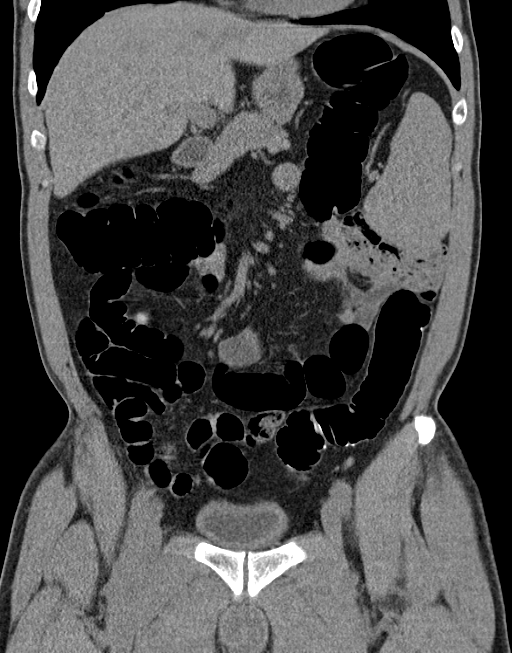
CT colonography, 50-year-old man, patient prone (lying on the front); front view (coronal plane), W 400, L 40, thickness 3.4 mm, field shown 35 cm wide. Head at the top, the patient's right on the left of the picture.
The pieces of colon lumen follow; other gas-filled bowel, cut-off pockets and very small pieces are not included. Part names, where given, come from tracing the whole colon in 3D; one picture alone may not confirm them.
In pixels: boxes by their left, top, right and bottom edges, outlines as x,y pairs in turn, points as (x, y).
Colon lumen: 6 pieces.
Transverse colon, on the patient's right, at (l=57, t=199, r=214, b=272): 2.9 cm wide, gas only. Sigmoid colon, near the midline, at (l=205, t=445, r=246, b=486): 2.3 cm wide, gas-filled, no fluid. Sigmoid colon, on the patient's left, at (l=278, t=413, r=322, b=468): 2.4 cm wide, gas-filled, no fluid. Descending colon near the left colic (splenic) flexure, on the patient's left, at outline (399,56,405,63,405,76,393,96,379,97,385,99,385,104,374,107,358,98,351,101,355,106,375,111,375,122,369,132,350,131,367,138,366,151,358,161,356,203,344,211,334,204,328,217,320,219,310,211,301,192,304,173,310,170,307,163,311,158,308,145,312,131,317,125,324,125,322,119,327,110,335,109,337,96,351,94,376,73,375,69): 3.5 cm wide, gas-filled, no fluid. Left colic (splenic) flexure, on the patient's left, at (l=314, t=35, r=390, b=82): 2.7 cm wide, gas-filled, no fluid. Sigmoid colon, on the patient's left, at outline (400,291,407,291,427,311,425,321,418,326,418,343,406,381,386,416,377,417,383,423,373,436,354,441,345,436,345,443,338,443,327,418,330,440,316,413,338,406,344,406,350,414,357,413,354,407,358,405,353,400,370,375,379,318,385,304): 2.9 cm wide, no fluid.